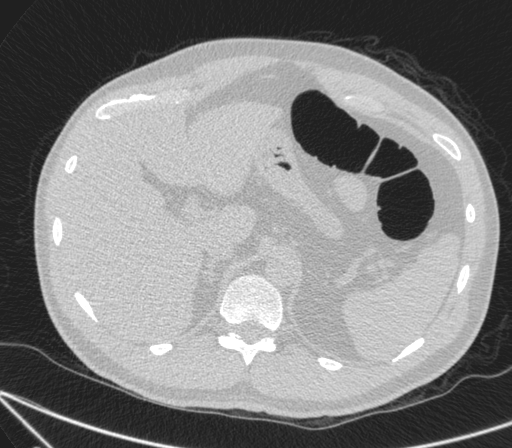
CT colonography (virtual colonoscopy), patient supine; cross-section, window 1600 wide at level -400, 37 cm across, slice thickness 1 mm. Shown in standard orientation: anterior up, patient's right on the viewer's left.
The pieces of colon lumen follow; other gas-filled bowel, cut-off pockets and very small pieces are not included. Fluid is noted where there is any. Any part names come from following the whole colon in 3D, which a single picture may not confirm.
In pixels: boxes by their left, top, right and bottom edges, outlines as x,y pairs in turn, points as (x, y).
The slice lies about 18 cm above the top of the iliac crests. 3 separate pieces of colon lumen.
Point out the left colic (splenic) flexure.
Left colic (splenic) flexure running into the transverse colon, on the patient's left, outline (309,91,317,91,328,98,355,121,357,129,364,125,377,135,377,142,359,171,324,163,297,140,292,125,292,106,299,95), 3.8 cm wide; on the patient's left, outline (384,139,394,142,399,150,403,147,408,150,416,160,415,165,384,177,366,173,367,168,374,159), 2.1 cm wide; descending colon running into the left colic (splenic) flexure, on the patient's left, (l=377, t=170, r=433, b=239), 3.7 cm wide.